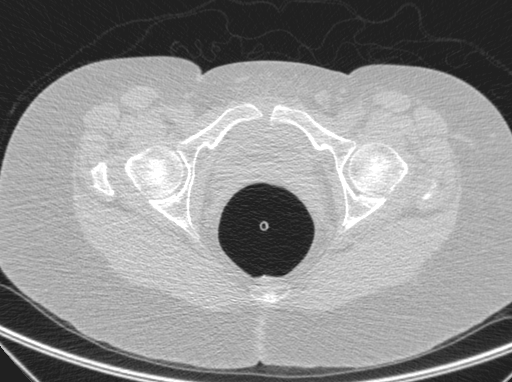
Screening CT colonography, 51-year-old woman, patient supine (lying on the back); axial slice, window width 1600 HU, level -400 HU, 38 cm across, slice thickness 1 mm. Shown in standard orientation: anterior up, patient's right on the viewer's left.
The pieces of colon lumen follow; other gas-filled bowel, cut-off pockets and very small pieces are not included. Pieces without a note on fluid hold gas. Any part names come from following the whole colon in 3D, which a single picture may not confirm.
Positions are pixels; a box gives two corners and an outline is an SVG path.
Level: about 12 cm below the top of the iliac crests. One piece of colon lumen.
1. Rectum, across the midline: x1=219 y1=184 x2=313 y2=275; 6.5 cm wide.